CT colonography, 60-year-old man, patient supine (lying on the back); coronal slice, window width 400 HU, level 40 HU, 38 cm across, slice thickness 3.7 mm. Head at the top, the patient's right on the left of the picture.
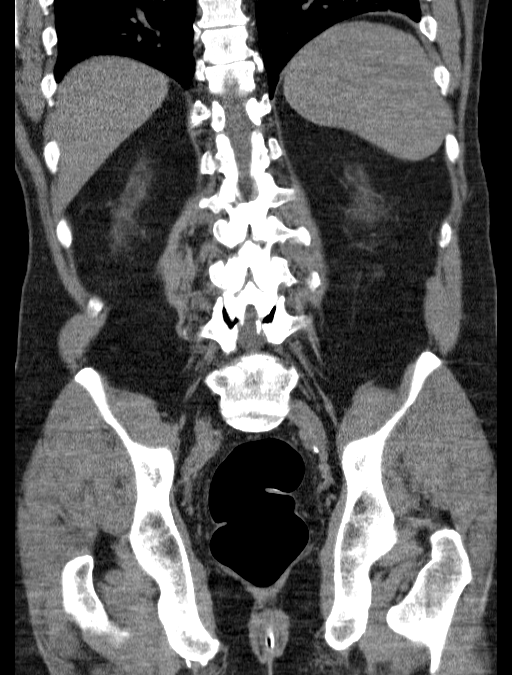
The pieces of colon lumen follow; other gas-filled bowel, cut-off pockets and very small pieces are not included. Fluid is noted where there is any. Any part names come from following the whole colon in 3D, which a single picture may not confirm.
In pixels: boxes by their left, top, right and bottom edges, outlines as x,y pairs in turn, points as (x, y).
Colon lumen: one piece.
1. Rectum near the sigmoid colon, near the midline: (l=210, t=441, r=306, b=584); 5.3 cm wide.